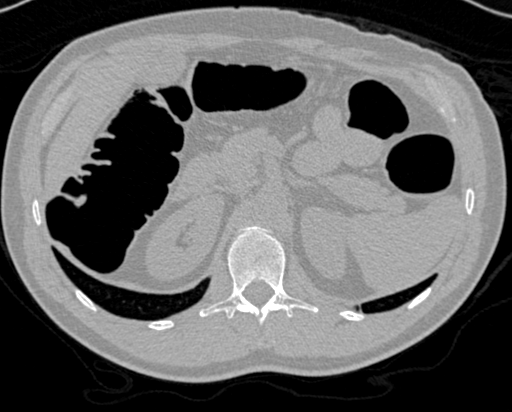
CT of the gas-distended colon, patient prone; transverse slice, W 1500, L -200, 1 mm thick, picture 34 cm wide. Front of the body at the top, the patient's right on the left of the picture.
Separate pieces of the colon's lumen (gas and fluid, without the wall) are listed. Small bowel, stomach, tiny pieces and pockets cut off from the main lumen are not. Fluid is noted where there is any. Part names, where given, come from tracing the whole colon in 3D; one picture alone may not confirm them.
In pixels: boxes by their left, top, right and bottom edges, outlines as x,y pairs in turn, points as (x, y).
Level: about 12 cm above the top of the iliac crests. 5 separate pieces of colon lumen.
| Part | Side | Place | Width |
| --- | --- | --- | --- |
| stretch from the transverse colon to the ascending colon | on the patient's right | outline (135,91,152,96,154,99,149,98,149,103,164,109,181,127,181,147,169,152,178,167,166,184,167,192,159,207,150,215,144,213,145,221,132,231,120,264,100,272,52,236,46,208,56,197,78,209,87,201,86,193,76,196,62,188,71,177,82,185,82,178,92,174,82,168,85,165,112,164,110,159,92,156,101,151,95,142,116,137,108,128,121,109,133,101) | 4.2 cm |
| transverse colon | on the patient's right | outline (170,87,178,87,183,89,188,98,191,106,191,112,189,116,184,120,181,120,172,111,164,96,158,91) | 1.4 cm |
| transverse colon | near the midline | (l=192, t=62, r=305, b=111) | 3.0 cm |
| transverse colon | on the patient's left | (l=348, t=81, r=407, b=138) | 3.2 cm |
| descending colon | on the patient's left | (l=386, t=135, r=453, b=192) | 3.8 cm |
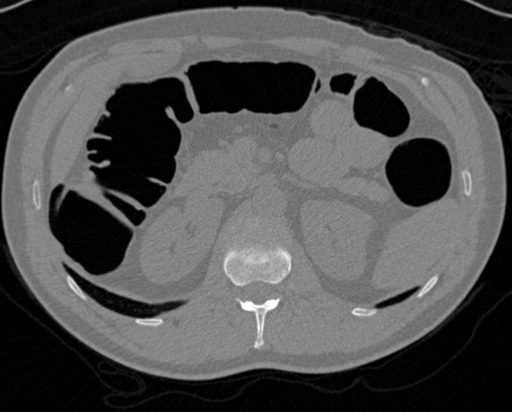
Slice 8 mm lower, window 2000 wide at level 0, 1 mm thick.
The open lumen of the colon shows in 7 places.
| Part | Side | Place | Width |
| --- | --- | --- | --- |
| ascending colon near the right colic (hepatic) flexure | on the patient's right | outline (59,185,62,187,53,208,56,213,72,191,96,204,131,232,122,259,113,269,96,274,89,272,66,252,53,233,50,200) | 3.8 cm |
| transverse colon running into the right colic (hepatic) flexure | on the patient's right | outline (166,78,181,82,192,116,182,122,170,105,164,108,180,139,173,155,170,180,145,178,165,188,154,203,146,206,98,181,90,168,105,168,111,161,90,159,88,156,98,151,88,149,87,143,91,139,112,139,94,130,100,120,110,116,106,105,117,89) | 4.4 cm |
| right colic (hepatic) flexure | on the patient's right | outline (106,193,118,198,133,207,137,211,142,211,144,213,142,220,138,224,133,223,105,195) | 0.9 cm |
| transverse colon | across the midline | (l=186, t=61, r=314, b=113) | 3.3 cm |
| transverse colon | on the patient's left | (l=330, t=74, r=355, b=93) | 1.1 cm |
| transverse colon | on the patient's left | (l=354, t=78, r=408, b=136) | 2.8 cm |
| descending colon | on the patient's left | (l=386, t=139, r=450, b=205) | 4.1 cm |
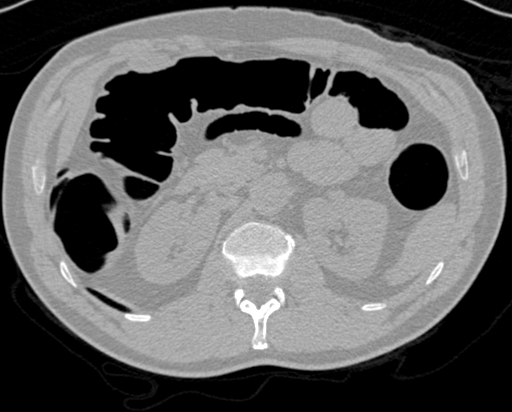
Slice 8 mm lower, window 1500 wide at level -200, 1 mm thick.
The open lumen of the colon shows in 6 places.
| Part | Side | Place | Width |
| --- | --- | --- | --- |
| ascending colon near the right colic (hepatic) flexure | on the patient's right | (l=51, t=174, r=116, b=271) | 3.4 cm |
| transverse colon near the right colic (hepatic) flexure | on the patient's right | outline (195,57,215,57,238,64,276,59,303,61,309,65,304,109,293,112,240,102,229,109,198,111,198,101,191,97,187,120,180,121,171,111,166,115,174,127,175,140,169,152,154,152,172,159,169,173,160,181,91,149,93,142,111,141,108,137,92,136,90,131,94,121,106,117,97,111,96,103,110,93,105,88,107,83,131,71,151,74) | 4.1 cm |
| right colic (hepatic) flexure | on the patient's right | (l=125, t=177, r=157, b=198) | 1.3 cm |
| transverse colon | on the patient's left | outline (317,69,320,69,323,72,328,70,329,73,326,77,325,85,322,91,313,98,311,98,311,82) | 0.9 cm |
| transverse colon | on the patient's left | outline (354,71,369,79,377,79,383,87,396,95,407,112,407,121,402,127,393,129,387,126,362,125,359,109,349,101,349,95,345,95,344,91,335,95,329,93,338,72) | 2.6 cm |
| descending colon | on the patient's left | (l=389, t=144, r=447, b=209) | 3.8 cm |